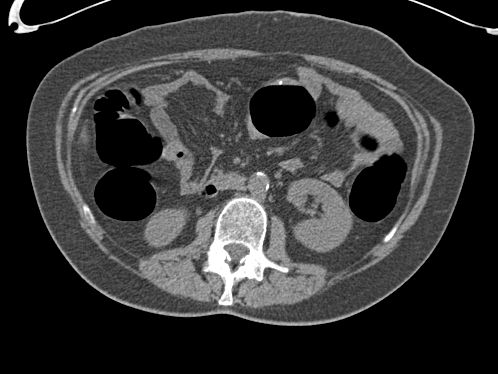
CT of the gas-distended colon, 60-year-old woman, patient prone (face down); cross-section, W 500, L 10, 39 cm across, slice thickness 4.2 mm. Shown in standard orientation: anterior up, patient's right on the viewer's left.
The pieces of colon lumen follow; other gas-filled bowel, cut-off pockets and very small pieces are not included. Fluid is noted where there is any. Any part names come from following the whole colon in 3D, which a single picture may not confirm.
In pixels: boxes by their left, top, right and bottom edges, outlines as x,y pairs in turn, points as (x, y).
Height: about 8 cm above the top of the iliac crests. Colon lumen: 5 pieces.
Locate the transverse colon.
On the patient's right, outline (113,91,119,92,124,97,125,103,121,102,119,104,119,108,97,108,97,102,102,98,105,101,109,101,111,97,108,94), 1.0 cm wide; on the patient's right, (l=96, t=114, r=160, b=165), 3.0 cm wide; on the patient's left, (l=251, t=81, r=311, b=135), 3.9 cm wide, a little fluid, up to 5 mm deep, fluid at (l=279, t=81, r=296, b=86).
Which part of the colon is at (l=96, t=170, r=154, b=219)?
Ascending colon near the hepatic flexure, 3.6 cm wide.
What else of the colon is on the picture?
Descending colon, on the patient's left, (l=350, t=157, r=403, b=220), 3.0 cm wide.
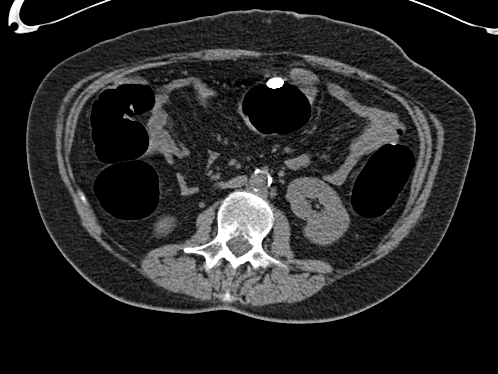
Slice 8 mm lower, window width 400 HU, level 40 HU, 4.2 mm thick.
4 separate pieces of colon lumen.
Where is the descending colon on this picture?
On the patient's left, (l=353, t=145, r=411, b=215), 3.2 cm wide.
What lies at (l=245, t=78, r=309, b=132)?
Transverse colon, 3.5 cm wide, about 5% fluid, contrast-tagged, about 3060 HU, up to 9 mm deep, fluid at (l=266, t=78, r=283, b=88).
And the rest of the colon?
Transverse colon, on the patient's right, (l=92, t=81, r=152, b=161), 3.1 cm wide, under 5% fluid, up to 4 mm deep, fluid at (l=126, t=81, r=144, b=85).
Ascending colon, on the patient's right, (l=96, t=162, r=157, b=218), 3.5 cm wide.
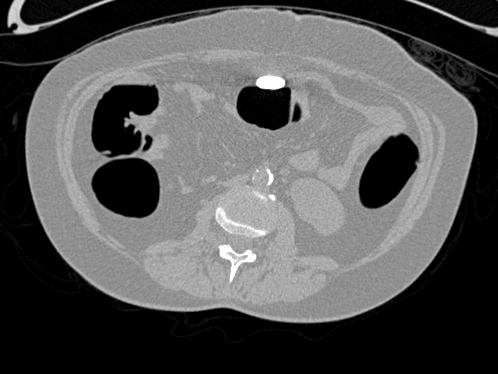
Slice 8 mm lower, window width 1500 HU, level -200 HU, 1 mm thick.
The open lumen of the colon shows in 4 places.
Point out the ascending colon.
On the patient's right, (l=92, t=158, r=158, b=217), 4.4 cm wide.
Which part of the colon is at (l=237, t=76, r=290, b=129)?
Transverse colon, 3.4 cm wide, 15% of it is fluid, tagged (3060 HU), up to 12 mm deep, fluid at (l=256, t=76, r=284, b=90).
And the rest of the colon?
Transverse colon, on the patient's right, outline (132,72,142,72,152,78,157,104,145,114,128,111,128,117,123,117,123,127,131,125,134,135,138,131,140,133,139,145,129,153,109,156,112,152,109,149,98,150,92,139,95,110,104,94,115,86,124,85), 2.8 cm wide, 10% of it is fluid, not tagged, about 10 HU, up to 12 mm deep, fluid at (l=122, t=72, r=154, b=86).
Descending colon, on the patient's left, (l=359, t=135, r=417, b=207), 3.3 cm wide.